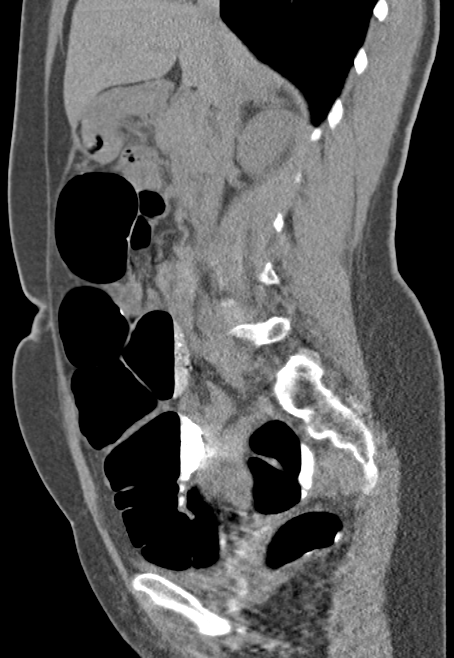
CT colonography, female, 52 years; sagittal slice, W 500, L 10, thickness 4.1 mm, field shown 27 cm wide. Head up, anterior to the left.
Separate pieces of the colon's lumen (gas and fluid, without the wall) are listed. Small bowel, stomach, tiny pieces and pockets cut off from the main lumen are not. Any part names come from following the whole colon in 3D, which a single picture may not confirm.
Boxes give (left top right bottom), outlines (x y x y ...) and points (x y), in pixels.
The fluid lies against the posterior wall of the bowel, so the patient is supine.
The plane lies 3 cm right of the midline. The open lumen of the colon shows in 7 places.
| Part | Place | Width | Content |
| --- | --- | --- | --- |
| loop of colon | (56 175 136 280) | 4.3 cm | filled with gas |
| loop of colon | (60 289 126 365) | 3.6 cm | gas-filled, no fluid |
| loop of colon | outline (117 363 121 363 149 393 153 404 114 440 95 447 81 429 73 380 78 371 98 370) | 3.6 cm | no fluid |
| loop of colon | outline (167 412 184 416 200 430 202 454 188 477 174 482 182 486 174 495 175 511 194 521 197 513 188 504 188 494 194 494 208 512 216 537 221 535 221 556 202 566 195 566 193 552 182 568 162 566 148 559 144 550 150 543 135 545 124 518 124 513 136 505 119 508 116 503 117 494 140 486 129 482 114 489 106 473 106 460 114 450) | 3.8 cm | 10% of it is fluid, tagged (2580 HU), up to 20 mm deep, fluid at (169 415 202 481) |
| loop of colon | (125 311 194 398) | 3.7 cm | 30% of it is fluid, near 130 HU, up to 14 mm deep, fluid at (171 324 194 396) |
| loop of colon | (250 422 311 511) | 2.2 cm | 15% of it is fluid, contrast-tagged, about 810 HU, up to 9 mm deep, fluid at (296 442 311 497) |
| rectum | outline (308 513 323 513 334 517 338 527 331 541 326 545 306 549 282 563 276 563 272 559 271 552 279 532 290 521) | 2.0 cm | gas-filled; some tagged residue lies along the wall |